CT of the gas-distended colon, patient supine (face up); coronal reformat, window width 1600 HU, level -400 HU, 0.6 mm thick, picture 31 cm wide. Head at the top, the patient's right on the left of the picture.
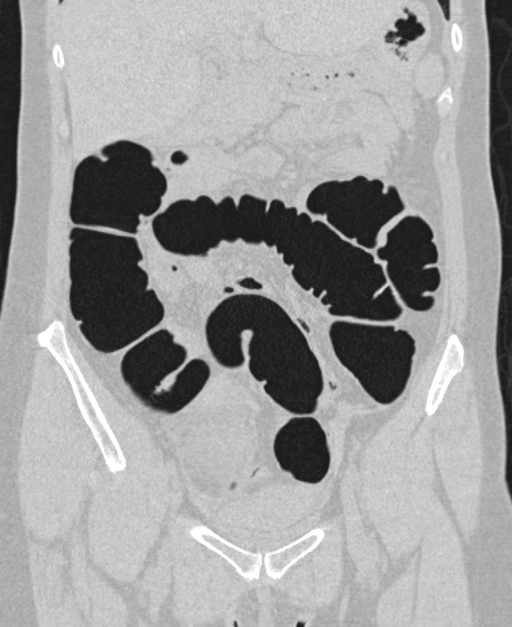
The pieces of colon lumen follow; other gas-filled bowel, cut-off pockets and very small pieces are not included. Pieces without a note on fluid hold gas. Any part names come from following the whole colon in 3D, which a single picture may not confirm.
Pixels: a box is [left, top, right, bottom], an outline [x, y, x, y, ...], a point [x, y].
10 separate pieces of colon lumen.
1. Colonic loop, on the patient's right: [70, 141, 165, 232]; 4.0 cm wide.
2. Colonic loop, on the patient's right: [70, 228, 163, 351]; 4.6 cm wide.
3. Colonic loop, on the patient's right: outline [161, 330, 167, 331, 172, 336, 171, 341, 180, 345, 185, 354, 181, 363, 154, 386, 153, 394, 169, 392, 177, 375, 192, 360, 204, 362, 208, 369, 208, 376, 197, 393, 175, 411, 148, 403, 125, 380, 122, 371, 126, 353]; 2.6 cm wide.
4. Colonic loop, across the midline: outline [243, 196, 264, 201, 266, 214, 272, 201, 281, 202, 285, 209, 293, 207, 297, 215, 306, 214, 311, 223, 324, 224, 341, 240, 370, 254, 385, 279, 371, 298, 376, 299, 388, 287, 400, 309, 397, 316, 376, 320, 331, 313, 332, 305, 322, 301, 326, 289, 316, 296, 312, 286, 304, 288, 294, 277, 293, 263, 284, 261, 276, 244, 269, 245, 262, 239, 247, 241, 238, 236, 219, 240, 205, 253, 181, 253, 165, 248, 155, 234, 153, 220, 173, 203, 207, 197, 216, 206, 231, 198, 236, 209]; 3.4 cm wide.
5. Colonic loop, near the midline: [174, 386, 255, 490]; 4.6 cm wide; filled with fluid, untagged (10 HU).
6. Colonic loop, near the midline: outline [240, 295, 260, 296, 274, 302, 301, 332, 321, 377, 321, 389, 311, 412, 288, 410, 267, 393, 266, 379, 258, 380, 251, 372, 250, 343, 254, 331, 249, 327, 239, 332, 241, 363, 226, 365, 214, 355, 207, 338, 209, 317, 223, 301]; 3.5 cm wide.
7. Colonic loop, on the patient's left: [274, 417, 328, 483]; 3.1 cm wide.
8. Colonic loop, on the patient's left: outline [359, 176, 367, 181, 380, 181, 382, 194, 387, 194, 390, 188, 395, 189, 402, 205, 402, 209, 378, 229, 372, 247, 358, 243, 355, 236, 345, 235, 328, 221, 325, 211, 314, 213, 307, 206, 308, 198, 317, 186, 331, 181, 351, 181]; 3.4 cm wide.
9. Colonic loop, on the patient's left: [330, 322, 414, 402]; 3.7 cm wide.
10. Colonic loop, on the patient's left: outline [408, 216, 419, 218, 426, 224, 436, 250, 436, 260, 427, 262, 421, 269, 435, 267, 439, 278, 434, 290, 420, 293, 422, 297, 432, 299, 431, 305, 425, 309, 409, 307, 390, 278, 387, 259, 378, 254, 378, 250, 387, 244, 388, 233]; 2.8 cm wide.